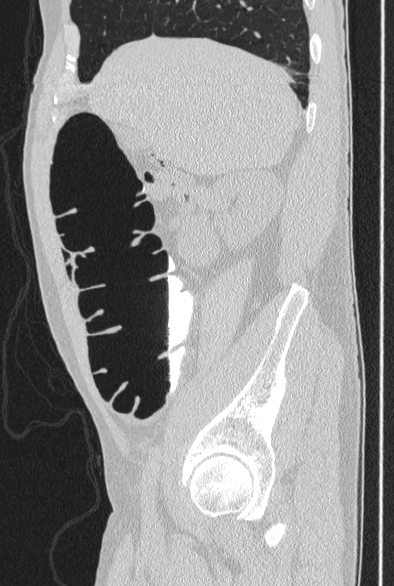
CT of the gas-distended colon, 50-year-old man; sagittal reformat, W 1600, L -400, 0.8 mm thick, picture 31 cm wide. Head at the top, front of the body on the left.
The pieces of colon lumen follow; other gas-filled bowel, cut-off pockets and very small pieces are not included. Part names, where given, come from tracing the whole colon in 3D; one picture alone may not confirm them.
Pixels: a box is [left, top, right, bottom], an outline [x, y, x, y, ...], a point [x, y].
The fluid lies against the back wall of the bowel, so the patient is supine.
The plane lies 8 cm right of the midline. One piece of colon lumen.
1. Loop of colon: outline [81, 113, 107, 126, 141, 182, 135, 196, 145, 196, 132, 207, 146, 201, 152, 206, 153, 224, 145, 231, 134, 228, 131, 233, 138, 235, 129, 245, 139, 245, 146, 235, 158, 237, 161, 246, 151, 253, 165, 251, 174, 268, 147, 281, 176, 277, 192, 298, 184, 339, 156, 357, 182, 357, 177, 384, 143, 418, 135, 415, 138, 394, 130, 411, 113, 407, 128, 380, 107, 401, 95, 382, 93, 375, 108, 370, 92, 371, 88, 337, 114, 334, 122, 326, 88, 331, 86, 323, 104, 309, 83, 317, 80, 293, 106, 284, 77, 283, 77, 255, 85, 258, 96, 250, 64, 245, 56, 220, 78, 210, 55, 214, 50, 198, 59, 131]; 5.8 cm wide; about 10% fluid, contrast-tagged, about 820 HU, up to 22 mm deep, fluid at [167, 255, 174, 270], [165, 277, 192, 349] and [166, 355, 182, 392].